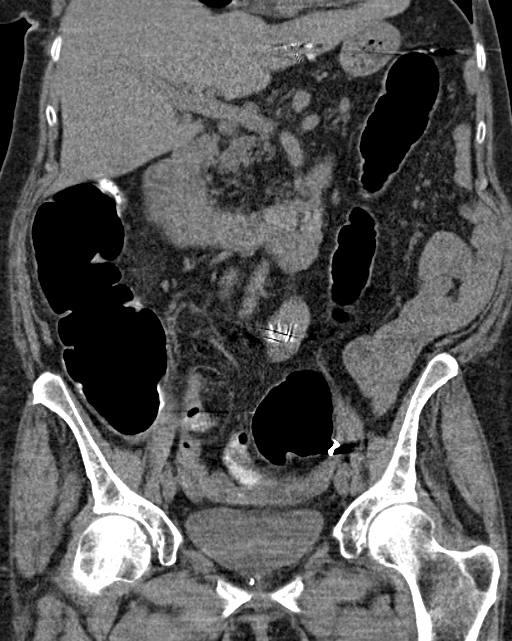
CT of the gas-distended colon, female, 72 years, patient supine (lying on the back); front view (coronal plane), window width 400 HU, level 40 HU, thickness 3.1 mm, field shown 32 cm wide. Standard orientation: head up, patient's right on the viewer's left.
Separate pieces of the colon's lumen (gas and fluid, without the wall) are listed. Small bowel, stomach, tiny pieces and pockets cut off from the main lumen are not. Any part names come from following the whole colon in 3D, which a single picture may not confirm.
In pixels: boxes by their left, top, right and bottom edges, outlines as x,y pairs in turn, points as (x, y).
Colon lumen: 4 pieces.
| Part | Side | Place | Width | Content |
| --- | --- | --- | --- | --- |
| colonic loop | on the patient's right | outline (84,186,96,188,112,203,121,226,116,254,109,257,98,248,84,268,112,266,118,278,108,287,125,288,130,296,115,305,131,308,133,315,152,313,163,334,165,364,155,383,155,415,146,428,133,433,118,429,108,415,99,411,88,398,82,381,68,370,65,352,73,353,76,345,63,341,60,321,76,310,66,307,57,311,40,278,41,265,33,236,38,212,46,203,60,205,60,193) | 5.5 cm | gas, with bright residue at its wall |
| colonic loop | near the midline | (l=253, t=372, r=331, b=461) | 4.0 cm | gas, with bright residue at its wall |
| colonic loop | on the patient's left | (l=333, t=210, r=373, b=301) | 2.1 cm | no fluid |
| colonic loop | on the patient's left | outline (407,55,421,55,430,61,436,74,435,94,425,111,422,131,409,143,395,168,371,187,363,181,368,161,362,151,362,138,381,97,390,92,387,82,391,70) | 3.2 cm | no fluid |